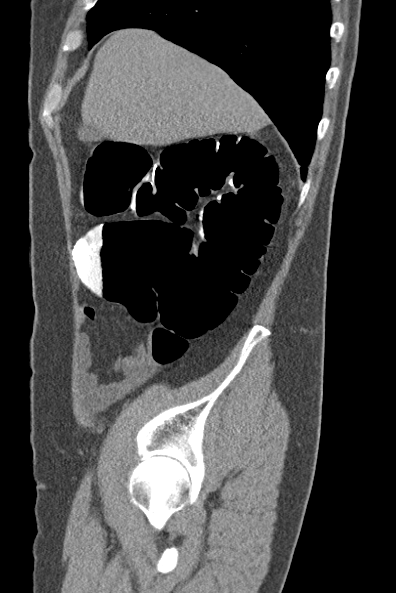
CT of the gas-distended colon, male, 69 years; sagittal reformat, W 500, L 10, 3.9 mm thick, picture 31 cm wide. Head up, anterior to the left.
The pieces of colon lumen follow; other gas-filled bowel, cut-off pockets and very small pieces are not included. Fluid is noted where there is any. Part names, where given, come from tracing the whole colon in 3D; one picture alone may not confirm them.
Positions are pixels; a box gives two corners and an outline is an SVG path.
Position: prone, as the fluid layers on the anterior side.
The plane lies 9 cm right of the midline. Colon lumen: 2 pieces.
1. Colonic loop: outline M225 136H234L236 146L246 138L262 147L261 157L275 166L281 202L275 221L261 219L272 233L260 245L264 251L254 270L238 269L248 282L240 292L227 290L236 299L224 318L188 337L163 324L153 285V319L141 320L123 302L82 283L72 251L101 224L174 225L189 230L186 253L200 257L208 243L200 212L212 202L221 205L224 195L238 196L246 185L235 184L234 169L204 195L194 185L190 209L174 201L184 213L181 222L159 209L139 214L130 206L144 184L152 197L158 194L151 183L153 166L164 170L166 150L212 139L217 155Z; 6.0 cm wide; 10% of it is fluid, contrast-tagged, about 300 HU, up to 27 mm deep, fluid at x1=130 y1=198 x2=136 y2=210, x1=199 y1=212 x2=204 y2=219 and x1=72 y1=224 x2=105 y2=295.
2. Colonic loop: x1=80 y1=142 x2=150 y2=215; 3.4 cm wide; under 5% fluid, up to 4 mm deep, fluid at x1=80 y1=192 x2=84 y2=202.